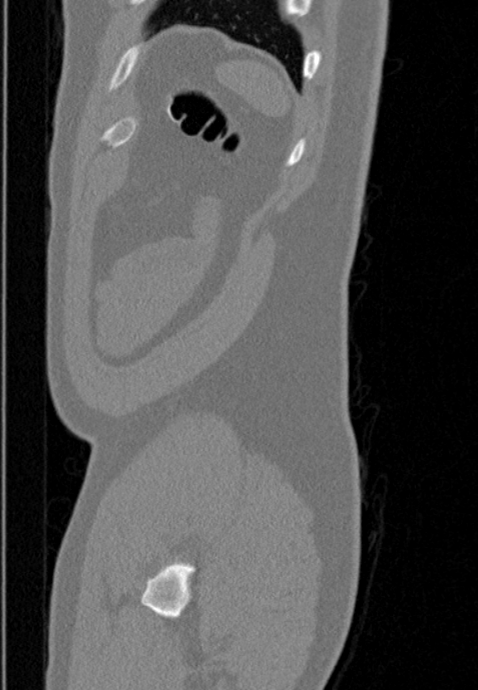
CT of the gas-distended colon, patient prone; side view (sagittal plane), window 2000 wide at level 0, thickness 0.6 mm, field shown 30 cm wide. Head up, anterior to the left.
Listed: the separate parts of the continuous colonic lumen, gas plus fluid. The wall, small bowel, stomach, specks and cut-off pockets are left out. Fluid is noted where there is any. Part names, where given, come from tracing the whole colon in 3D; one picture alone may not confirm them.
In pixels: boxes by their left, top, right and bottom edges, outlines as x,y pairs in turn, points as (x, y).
The plane lies 13 cm left of the midline. 2 separate pieces of colon lumen.
| Part | Place | Width | Content |
| --- | --- | --- | --- |
| descending colon running into the left colic (splenic) flexure | outline (192,93,195,96,205,98,221,114,225,122,223,127,225,132,222,136,222,130,212,140,206,140,203,136,206,129,215,120,215,113,207,119,196,133,191,135,183,130,182,122,188,116,187,113,182,112,176,118,171,107,176,97) | 1.6 cm | gas, with bright residue at its wall |
| descending colon near the left colic (splenic) flexure | (l=224, t=136, r=237, b=150) | 0.7 cm | gas |